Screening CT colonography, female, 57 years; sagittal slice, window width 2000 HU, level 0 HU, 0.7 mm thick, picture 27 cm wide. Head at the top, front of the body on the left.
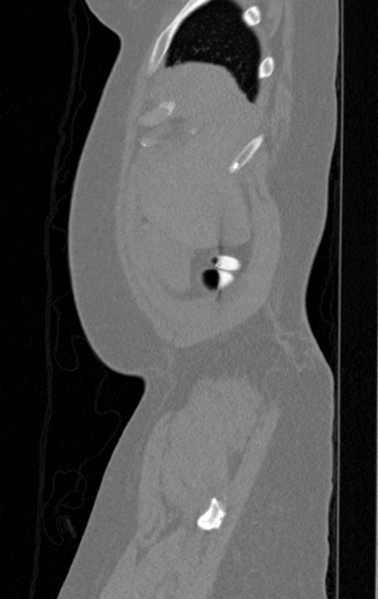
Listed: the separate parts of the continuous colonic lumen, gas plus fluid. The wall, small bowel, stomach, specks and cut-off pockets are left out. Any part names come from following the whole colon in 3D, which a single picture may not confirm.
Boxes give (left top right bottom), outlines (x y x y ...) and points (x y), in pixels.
The fluid lies against the back wall of the bowel, so the patient is supine (lying on the back).
The plane lies 13 cm right of the midline. The open lumen of the colon shows in 2 places.
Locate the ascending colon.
(204 270 231 287), 1.3 cm wide, 50% of it is fluid, contrast-tagged, about 810 HU, up to 11 mm deep, fluid at (217 270 231 286); (219 257 238 264), 0.5 cm wide, fluid-filled, almost no gas, tagged bright, near 890 HU.